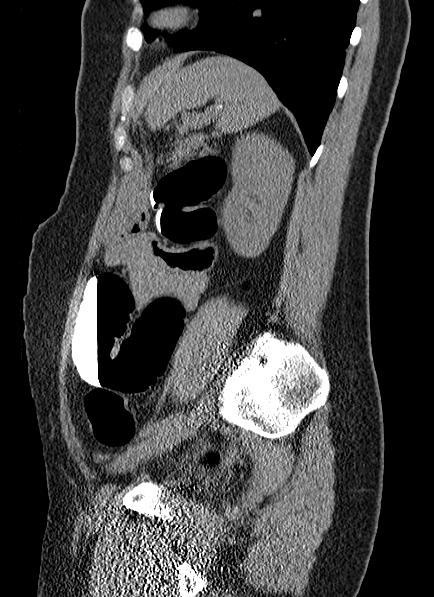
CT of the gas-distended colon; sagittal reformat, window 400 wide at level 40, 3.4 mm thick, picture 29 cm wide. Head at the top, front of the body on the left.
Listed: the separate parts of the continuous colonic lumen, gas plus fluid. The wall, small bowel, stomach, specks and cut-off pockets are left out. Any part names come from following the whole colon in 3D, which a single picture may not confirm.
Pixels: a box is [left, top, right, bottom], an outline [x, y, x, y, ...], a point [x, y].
Position: prone (lying on the front), as the fluid layers on the anterior side.
The plane lies 6 cm left of the midline. Colon lumen: 4 pieces.
Transverse colon at outline [107, 274, 122, 282, 132, 300, 122, 333, 111, 337, 107, 354, 111, 362, 117, 359, 123, 343, 151, 305, 169, 300, 182, 310, 181, 330, 162, 372, 154, 374, 155, 380, 141, 389, 128, 391, 92, 384, 83, 378, 73, 359, 73, 337, 88, 282]: 3.1 cm wide, about 25% fluid, tagged bright, near 1210 HU, up to 20 mm deep, fluid at [72, 278, 100, 386]. Sigmoid colon at [85, 390, 132, 443]: 2.3 cm wide, gas only. Left colic (splenic) flexure running into the transverse colon at outline [207, 158, 219, 160, 224, 170, 222, 181, 209, 196, 195, 203, 184, 203, 178, 208, 169, 206, 163, 200, 158, 200, 155, 203, 156, 207, 152, 206, 151, 192, 154, 192, 165, 178, 193, 161, 199, 164, 201, 160]: 2.4 cm wide, under 5% fluid, contrast-tagged, about 630 HU, up to 5 mm deep, fluid at [150, 193, 156, 206]. Transverse colon at [156, 209, 215, 240]: 1.8 cm wide, fluid fills about 10%, tagged bright, near 810 HU, up to 5 mm deep, fluid at [156, 209, 163, 232].